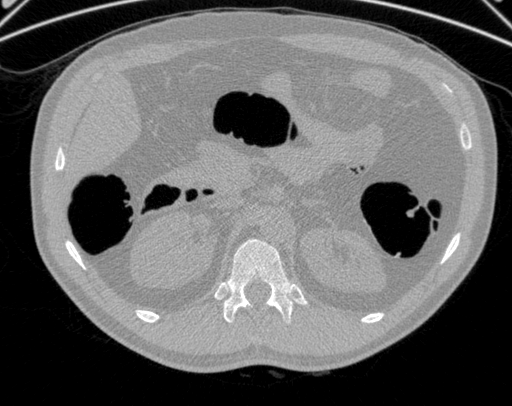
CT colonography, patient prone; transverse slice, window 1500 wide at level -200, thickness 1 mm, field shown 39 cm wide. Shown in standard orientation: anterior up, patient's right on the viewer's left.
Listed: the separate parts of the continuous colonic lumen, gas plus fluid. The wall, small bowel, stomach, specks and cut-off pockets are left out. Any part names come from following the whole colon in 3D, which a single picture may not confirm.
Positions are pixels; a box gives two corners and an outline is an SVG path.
Level: about 16 cm above the top of the iliac crests. Colon lumen: 4 pieces.
| Part | Side | Place | Width | Content |
| --- | --- | --- | --- | --- |
| hepatic flexure | on the patient's right | x1=69 y1=175 x2=132 y2=253 | 4.2 cm | no fluid |
| transverse colon | near the midline | x1=214 y1=92 x2=288 y2=146 | 3.6 cm | filled with gas |
| descending colon | on the patient's left | x1=361 y1=183 x2=429 y2=256 | 3.3 cm | no fluid |
| descending colon | on the patient's left | x1=428 y1=200 x2=439 y2=216 | 0.8 cm | filled with gas |